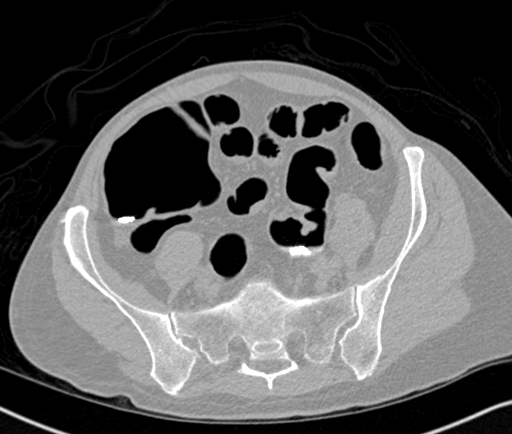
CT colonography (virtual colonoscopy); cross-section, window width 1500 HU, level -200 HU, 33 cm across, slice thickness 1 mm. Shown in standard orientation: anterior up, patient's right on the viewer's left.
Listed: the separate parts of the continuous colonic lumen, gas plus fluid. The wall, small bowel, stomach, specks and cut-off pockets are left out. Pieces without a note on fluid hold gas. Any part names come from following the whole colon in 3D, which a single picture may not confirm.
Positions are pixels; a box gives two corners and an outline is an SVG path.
Patient supine (face up): fluid settles along the back wall.
Height: about 4 cm below the top of the iliac crests. 5 separate pieces of colon lumen.
Colon, on the patient's right, at x1=104 y1=108 x2=219 y2=218: 5.7 cm wide, gas, with bright residue at its wall. Colon, on the patient's right, at x1=181 y1=101 x2=207 y2=129: 0.8 cm wide. Colon, near the midline, at x1=211 y1=234 x2=245 y2=276: 2.2 cm wide. Colon, on the patient's left, at outline M313 146L330 151L334 159L328 170L321 165L314 167L328 190L321 208L324 213L321 248L307 254H293L273 238L270 228L274 221L284 222L291 218L301 225V236L317 229L319 224L305 216L314 208L293 200L287 192L293 157Z: 2.2 cm wide, fluid fills about 10%, tagged bright, near 1190 HU, up to 7 mm deep, fluid at x1=282 y1=244 x2=321 y2=254. Colon, on the patient's left, at x1=352 y1=123 x2=381 y2=169: 1.6 cm wide.